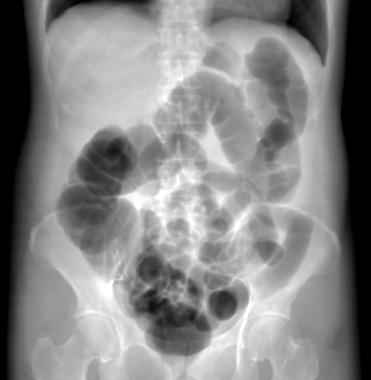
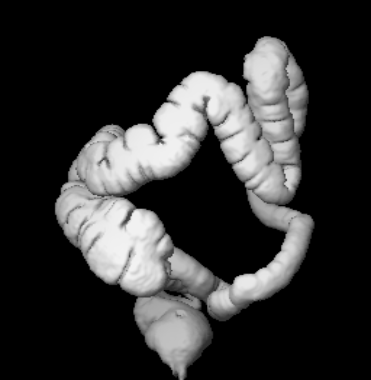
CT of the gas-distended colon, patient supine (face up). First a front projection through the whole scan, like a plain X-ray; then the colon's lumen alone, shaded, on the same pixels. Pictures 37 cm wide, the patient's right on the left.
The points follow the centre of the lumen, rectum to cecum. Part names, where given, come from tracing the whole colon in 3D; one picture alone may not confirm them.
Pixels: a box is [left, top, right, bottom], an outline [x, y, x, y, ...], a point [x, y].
Rectum: [182, 377] -> [191, 346] -> [197, 326] -> [183, 322].
Upper rectum or lowest sigmoid colon: [183, 322] -> [170, 307] -> [194, 293].
Sigmoid colon: [194, 293] -> [175, 276] -> [159, 263] -> [191, 271] -> [218, 291] -> [224, 303] -> [235, 299] -> [260, 283] -> [287, 263] -> [295, 248].
Sigmoid-descending junction: [295, 248] -> [302, 223] -> [273, 214] -> [266, 203].
Descending colon: [266, 203] -> [260, 171] -> [273, 141] -> [296, 121] -> [287, 83] -> [278, 68].
Left colic (splenic) flexure: [278, 68] -> [267, 56] -> [267, 93].
Transverse colon: [267, 93] -> [277, 128] -> [289, 164] -> [286, 193] -> [260, 176] -> [240, 142] -> [227, 106] -> [194, 98] -> [180, 133] -> [157, 158] -> [125, 175] -> [101, 168].
Hepatic flexure: [101, 168] -> [109, 145] -> [111, 161].
Ascending colon: [111, 161] -> [91, 189] -> [85, 211] -> [86, 218].
Upper cecum or lowest ascending colon: [86, 218] -> [108, 232].
Cecum: [108, 232] -> [137, 247] -> [143, 254].
Centerline length 158 cm. Gas 1,780 mL, fluid 30 mL. Widest in the upper cecum or lowest ascending colon, 4.2 cm. Above the top of the iliac crests, the splenic flexure rises 15 cm and the hepatic flexure 6 cm.